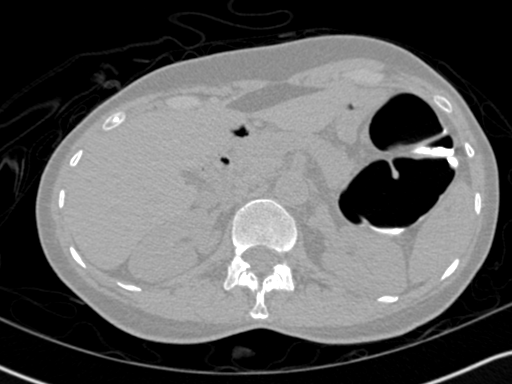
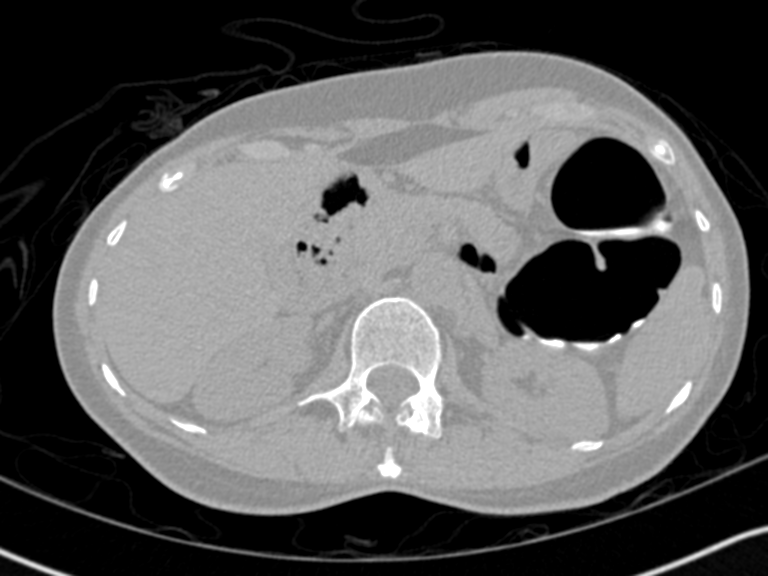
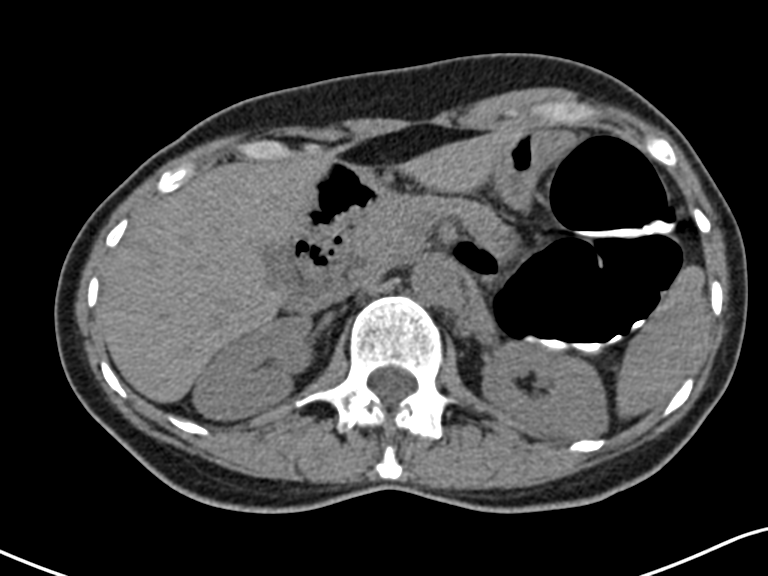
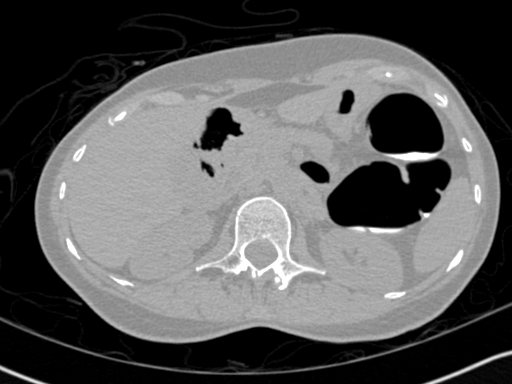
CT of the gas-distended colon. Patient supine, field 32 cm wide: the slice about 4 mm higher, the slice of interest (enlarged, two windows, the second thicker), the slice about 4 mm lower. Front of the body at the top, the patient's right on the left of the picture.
Level: about 11 cm above the top of the iliac crests.
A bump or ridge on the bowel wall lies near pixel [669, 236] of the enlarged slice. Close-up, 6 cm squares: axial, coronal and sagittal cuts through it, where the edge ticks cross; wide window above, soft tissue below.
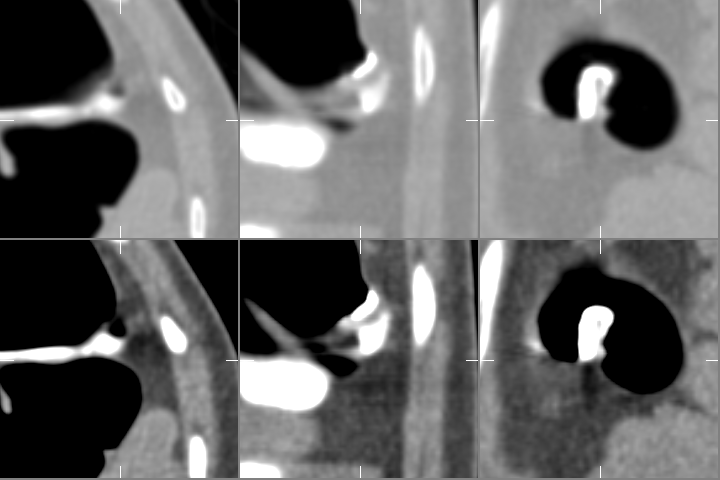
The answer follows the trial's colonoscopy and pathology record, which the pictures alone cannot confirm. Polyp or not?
Likely a fold or residue; no polyp is recorded here or elsewhere in this colon.